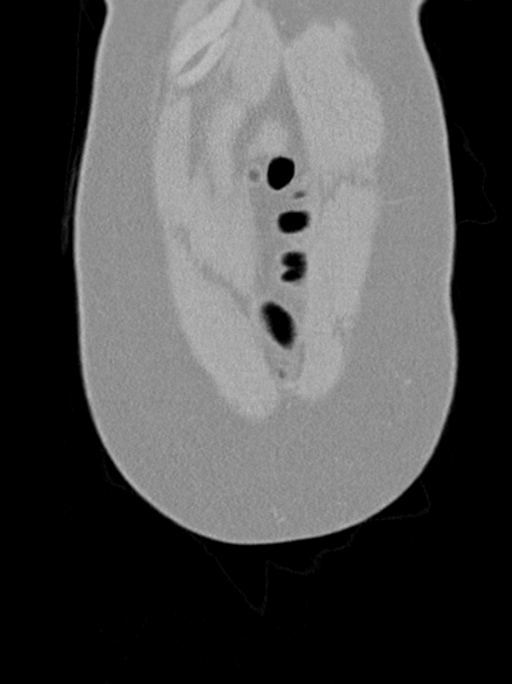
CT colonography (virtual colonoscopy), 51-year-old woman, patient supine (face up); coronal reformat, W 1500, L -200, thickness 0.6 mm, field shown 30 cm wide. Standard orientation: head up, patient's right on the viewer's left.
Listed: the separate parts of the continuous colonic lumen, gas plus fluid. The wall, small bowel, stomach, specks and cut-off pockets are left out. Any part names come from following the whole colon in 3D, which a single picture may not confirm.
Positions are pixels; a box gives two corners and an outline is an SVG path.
The open lumen of the colon shows in 3 places.
| Part | Side | Place | Width | Content |
| --- | --- | --- | --- | --- |
| transverse colon running into the right colic (hepatic) flexure | near the midline | x1=268 y1=158 x2=293 y2=189 | 1.4 cm | gas only |
| transverse colon | on the patient's left | x1=280 y1=213 x2=305 y2=231 | 1.1 cm | gas-filled, no fluid |
| transverse colon | on the patient's left | x1=284 y1=254 x2=301 y2=279 | 0.7 cm | gas only |